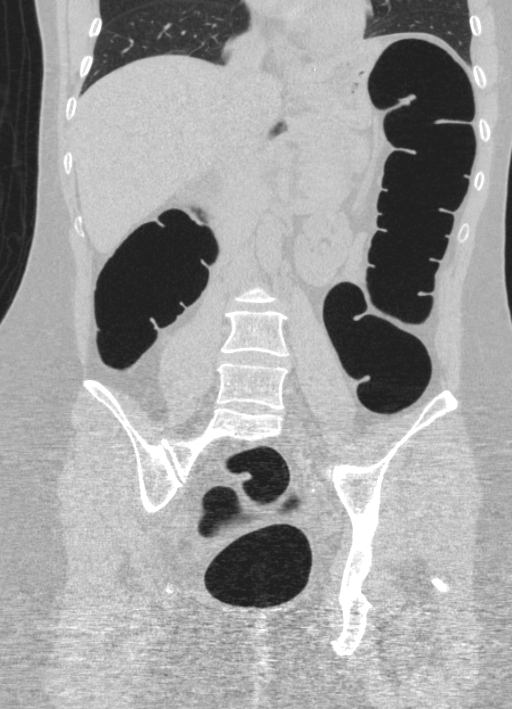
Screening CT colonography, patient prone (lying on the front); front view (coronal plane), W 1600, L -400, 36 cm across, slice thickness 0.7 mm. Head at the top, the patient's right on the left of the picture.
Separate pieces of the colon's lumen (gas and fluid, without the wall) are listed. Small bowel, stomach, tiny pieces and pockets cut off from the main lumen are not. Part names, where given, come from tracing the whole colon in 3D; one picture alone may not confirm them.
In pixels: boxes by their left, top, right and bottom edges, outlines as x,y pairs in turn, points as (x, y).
The open lumen of the colon shows in 6 places.
1. Colonic loop, on the patient's right: outline (171,209,183,212,199,226,206,226,215,240,214,260,207,263,199,259,207,270,205,285,190,304,178,302,183,310,165,326,160,327,150,317,156,332,152,343,126,367,112,367,102,359,97,342,101,330,95,312,99,275,116,250,140,226,154,222,164,228,159,216); 5.7 cm wide; no fluid.
2. Colonic loop, on the patient's right: outline (217,487,232,490,236,498,234,504,237,508,237,512,231,513,229,516,231,517,229,518,218,520,212,525,214,527,209,528,212,529,209,530,211,532,205,535,202,533,203,531,200,530,200,523,205,519,204,517,206,513,213,512,207,511,208,510,204,508,204,500,207,499,205,495,213,488,217,489); 1.9 cm wide; no fluid.
3. Rectum, across the midline: (l=205, t=525, r=310, b=607); 5.1 cm wide; gas only.
4. Colonic loop, near the midline: outline (256,448,271,448,284,461,281,467,285,465,287,467,288,479,285,488,268,502,252,499,247,493,244,484,253,478,248,470,239,472,228,468,228,461,233,456); 2.4 cm wide; gas-filled, no fluid.
5. Colonic loop, on the patient's left: outline (345,282,361,291,365,303,364,311,352,316,354,321,366,315,384,320,419,340,429,358,427,384,414,401,396,411,374,411,361,402,358,387,371,377,368,373,358,378,351,376,329,335,324,320,325,300,334,287); 4.3 cm wide; no fluid.
6. Colonic loop, on the patient's left: (l=367, t=39, r=474, b=322); 4.2 cm wide; no fluid.